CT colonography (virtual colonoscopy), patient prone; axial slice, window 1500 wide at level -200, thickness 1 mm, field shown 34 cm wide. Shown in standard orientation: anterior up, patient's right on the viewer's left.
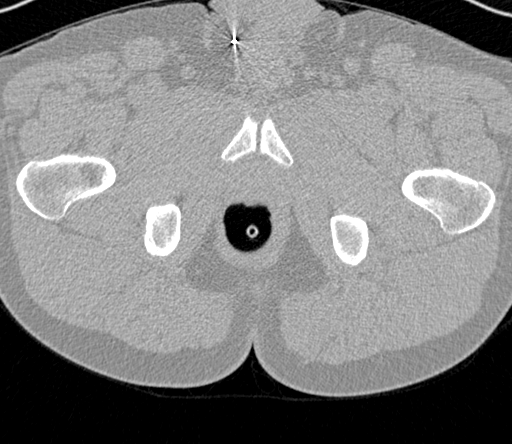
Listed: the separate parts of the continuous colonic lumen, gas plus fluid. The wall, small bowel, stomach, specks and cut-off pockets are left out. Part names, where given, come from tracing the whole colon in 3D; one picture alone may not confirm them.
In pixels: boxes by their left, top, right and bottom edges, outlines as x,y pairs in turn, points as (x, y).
Height: about 19 cm below the iliac crests. The open lumen of the colon shows in one place.
1. Rectum, near the midline: (l=224, t=205, r=270, b=250); 2.7 cm wide; gas-filled, no fluid.